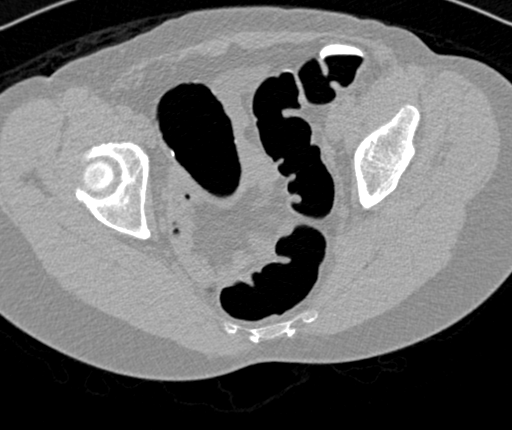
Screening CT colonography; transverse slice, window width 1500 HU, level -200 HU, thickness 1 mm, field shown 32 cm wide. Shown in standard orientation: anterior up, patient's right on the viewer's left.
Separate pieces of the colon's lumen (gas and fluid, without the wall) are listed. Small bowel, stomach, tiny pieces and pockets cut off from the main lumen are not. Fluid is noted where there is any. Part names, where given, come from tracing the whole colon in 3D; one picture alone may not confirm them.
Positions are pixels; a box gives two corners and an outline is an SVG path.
Position: prone (lying on the front), as the fluid layers on the front side.
Height: about 11 cm below the top of the iliac crests. The open lumen of the colon shows in 4 places.
1. Cecum, on the patient's right: x1=158 y1=84 x2=240 y2=195; 4.1 cm wide.
2. Upper rectum or lowest sigmoid colon, near the midline: outline M298 227L312 228L324 240L316 279L304 297L281 313L258 319L231 315L221 303L223 289L239 283L253 287L254 273H261L269 264H288L292 259L278 254L276 245Z; 2.9 cm wide.
3. Sigmoid colon, near the midline: outline M283 73L292 75L299 106L282 108L281 116L300 118L307 123L309 145L319 149V159L332 180L331 207L321 216L307 215L293 207L302 201L300 194L288 189L296 173L283 174L278 168L284 158L274 160L260 137L254 96L268 78H278Z; 2.5 cm wide.
4. Sigmoid colon, on the patient's left: outline M330 45L358 49L362 53L361 61L355 69L352 80L346 85H342L335 79L328 82V86L334 92V96L329 101L312 102L306 96L299 71L307 62L314 59L320 73L326 78L329 74V66L323 57V49Z; 1.9 cm wide; about 20% fluid, tagged bright, near 940 HU, up to 9 mm deep, fluid at x1=323 y1=45 x2=362 y2=58.
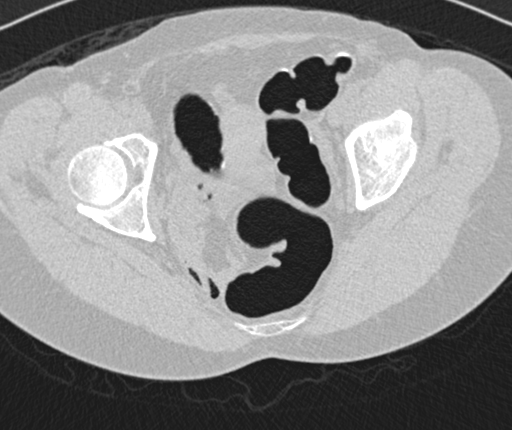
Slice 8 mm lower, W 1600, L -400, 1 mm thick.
4 separate pieces of colon lumen.
1. Cecum, on the patient's right: x1=175 y1=96 x2=221 y2=171; 2.6 cm wide.
2. Rectum near the sigmoid colon, near the midline: outline M268 198L321 219L329 230L331 253L301 300L259 316H247L228 306V285L239 276L264 267L278 268L282 262L273 255L287 248L285 238L264 246L251 245L238 231L240 212L252 202Z; 2.9 cm wide.
3. Sigmoid colon, near the midline: outline M340 52L348 54L350 65L345 71L335 72L336 92L321 108H308L303 97L295 102L297 112L275 108L268 113L260 106L261 92L276 74L285 72L294 79L297 76L294 70L297 65L315 57L320 58L326 66H332Z; 2.5 cm wide; a little fluid, tagged (460 HU), up to 4 mm deep, fluid at x1=337 y1=52 x2=348 y2=57.
4. Sigmoid colon, near the midline: outline M269 120H295L306 130L308 142L315 146L328 178L329 192L323 202L312 205L290 191L291 177L280 170L278 163L281 158L273 155L268 144Z; 2.5 cm wide.
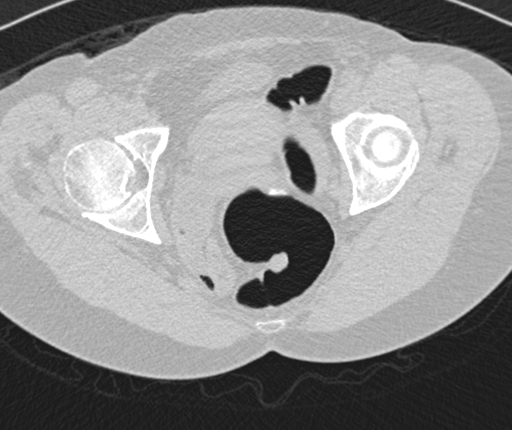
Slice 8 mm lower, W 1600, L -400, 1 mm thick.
Colon lumen: 3 pieces.
1. Rectum near the sigmoid colon, near the midline: outline M249 191H259L267 197H288L313 209L327 222L333 236L328 258L311 283L299 294L277 304L256 307L240 302L237 297L247 283L257 279L262 285L266 271L277 274L289 263L283 250L274 252L267 260L250 261L231 246L224 227L225 215L233 200Z; 4.0 cm wide.
2. Sigmoid colon, near the midline: outline M317 66L328 68L330 73L327 83L318 98L307 102L305 97L300 95L298 103L289 98L287 100L289 108L280 107L269 100L268 95L272 90L278 88L279 81L290 79L306 69Z; 1.8 cm wide.
3. Sigmoid colon, near the midline: outline M287 142L295 143L308 156L314 174L313 187L308 191L298 186L292 179V172L286 157L287 149L285 148V144Z; 1.4 cm wide.